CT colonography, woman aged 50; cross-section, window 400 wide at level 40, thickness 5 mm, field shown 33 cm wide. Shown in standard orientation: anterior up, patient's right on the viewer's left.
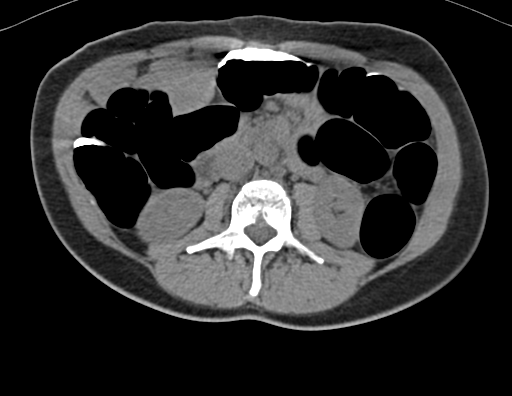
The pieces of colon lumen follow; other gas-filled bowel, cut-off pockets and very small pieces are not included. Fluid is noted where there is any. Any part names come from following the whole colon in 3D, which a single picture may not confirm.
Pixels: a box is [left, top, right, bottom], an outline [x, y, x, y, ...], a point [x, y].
Position: prone (face down), as the fluid layers on the anterior side.
Height: about 6 cm above the iliac crests. The open lumen of the colon shows in 6 places.
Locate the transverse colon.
Near the midline, [219, 49, 304, 109], 3.2 cm wide, about 20% fluid, tagged (1170 HU), up to 12 mm deep, fluid at [221, 49, 298, 66]; on the patient's left, outline [351, 69, 362, 70, 363, 79, 386, 78, 398, 96, 410, 96, 428, 122, 425, 137, 410, 139, 395, 147, 387, 146, 356, 120, 353, 111, 345, 115, 329, 107, 322, 94, 324, 77, 333, 73, 336, 86, 341, 75], 3.1 cm wide.
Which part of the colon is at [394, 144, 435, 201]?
Sigmoid colon, 2.5 cm wide.
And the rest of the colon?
Ascending colon near the hepatic flexure, on the patient's right, outline [79, 138, 95, 141, 95, 146, 101, 149, 119, 152, 123, 156, 120, 166, 124, 170, 132, 161, 145, 176, 142, 186, 147, 191, 146, 196, 115, 221, 108, 217, 99, 197, 87, 186, 78, 171, 75, 151], 2.8 cm wide, fluid fills about 5%, tagged bright, near 1680 HU, up to 6 mm deep, fluid at [76, 138, 97, 147].
Sigmoid colon, on the patient's left, [317, 120, 384, 181], 3.0 cm wide.
Descending colon, on the patient's left, [361, 197, 413, 256], 3.0 cm wide.